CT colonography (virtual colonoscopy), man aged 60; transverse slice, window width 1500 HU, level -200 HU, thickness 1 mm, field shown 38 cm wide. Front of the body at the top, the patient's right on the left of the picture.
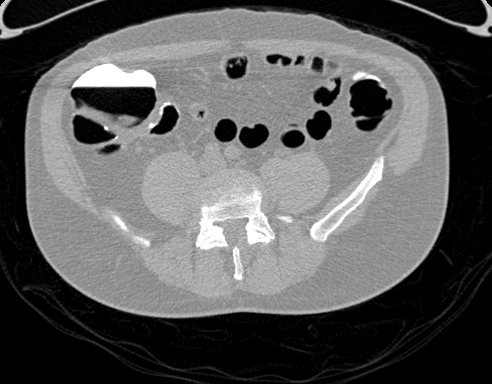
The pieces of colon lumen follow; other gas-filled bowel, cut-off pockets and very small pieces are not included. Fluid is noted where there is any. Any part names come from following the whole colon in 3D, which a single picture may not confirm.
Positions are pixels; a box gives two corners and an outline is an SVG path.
The fluid lies against the anterior wall of the bowel, so the patient is prone (face down).
Height: about 1 cm below the iliac crests. 3 separate pieces of colon lumen.
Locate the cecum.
On the patient's right, x1=71 y1=63 x2=155 y2=118, 3.5 cm wide, 45% of it is fluid, tagged bright, near 1340 HU, up to 21 mm deep, fluid at x1=73 y1=63 x2=154 y2=89.
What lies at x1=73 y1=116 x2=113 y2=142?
Upper cecum or lowest ascending colon, 1.7 cm wide.
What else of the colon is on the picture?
Junction of the sigmoid and descending colon, on the patient's left, outline M358 73L376 77V84L385 90L384 98L386 100L389 99L391 102L390 107L382 112L380 120L371 129H362L357 125L358 121L368 120L371 118L370 116L352 114L355 110L351 105L352 93L350 89L357 82L354 76Z, 2.6 cm wide, fluid fills about 10%, contrast-tagged, about 680 HU, up to 7 mm deep, fluid at x1=354 y1=73 x2=377 y2=81.